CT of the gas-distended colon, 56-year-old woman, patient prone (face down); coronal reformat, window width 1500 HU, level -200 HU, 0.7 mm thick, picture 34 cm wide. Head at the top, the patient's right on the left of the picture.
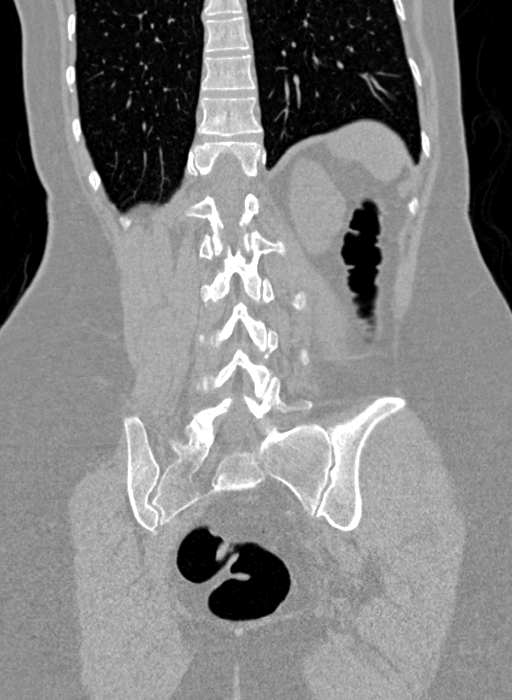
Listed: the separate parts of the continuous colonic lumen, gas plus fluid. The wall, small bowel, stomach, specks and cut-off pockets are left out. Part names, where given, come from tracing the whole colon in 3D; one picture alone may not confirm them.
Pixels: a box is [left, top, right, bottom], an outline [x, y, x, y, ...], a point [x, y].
3 separate pieces of colon lumen.
1. Rectosigmoid region: [177, 529, 225, 582]; 2.5 cm wide; filled with gas.
2. Rectum near the sigmoid colon, near the midline: outline [246, 543, 252, 543, 281, 561, 288, 573, 287, 592, 266, 615, 243, 619, 220, 617, 211, 610, 209, 598, 214, 590, 231, 578, 237, 581, 250, 579, 248, 572, 231, 571, 240, 556, 235, 547]; 2.6 cm wide; filled with gas.
3. Descending colon near the splenic flexure, on the patient's left: outline [364, 202, 370, 202, 375, 207, 378, 233, 375, 235, 373, 246, 378, 249, 380, 257, 374, 266, 375, 292, 370, 302, 370, 313, 366, 316, 362, 315, 362, 306, 356, 300, 359, 294, 349, 285, 349, 270, 354, 269, 355, 265, 346, 263, 342, 254, 345, 236, 348, 233, 354, 236, 360, 234, 358, 229, 350, 227, 350, 223, 354, 212, 364, 209]; 2.0 cm wide; filled with gas.